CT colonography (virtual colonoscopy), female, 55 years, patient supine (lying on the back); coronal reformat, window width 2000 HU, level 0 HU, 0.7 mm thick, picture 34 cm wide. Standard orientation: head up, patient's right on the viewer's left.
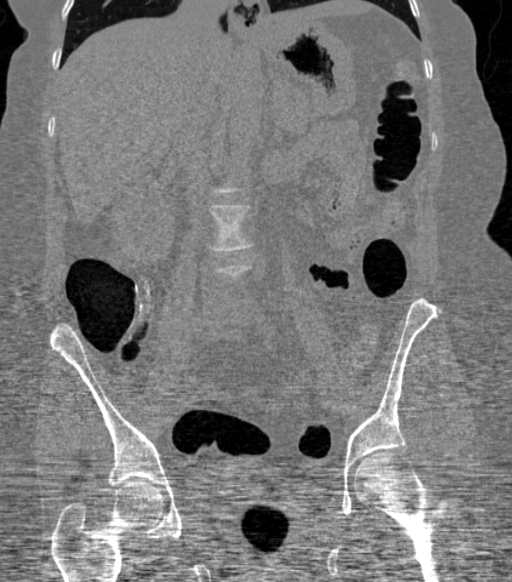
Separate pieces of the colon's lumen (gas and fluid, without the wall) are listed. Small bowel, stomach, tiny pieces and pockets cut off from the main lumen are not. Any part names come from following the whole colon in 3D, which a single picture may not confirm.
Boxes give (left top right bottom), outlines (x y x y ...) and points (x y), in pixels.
6 separate pieces of colon lumen.
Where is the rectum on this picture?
Near the midline, (242 507 287 551), 2.1 cm wide, no fluid.
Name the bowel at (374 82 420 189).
Descending colon near the left colic (splenic) flexure, 2.4 cm wide, gas-filled, no fluid.
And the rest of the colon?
Cecum, on the patient's right, outline (81 259 108 264 133 283 130 287 134 295 132 317 109 351 101 351 83 334 76 309 67 296 68 274 72 264), 3.9 cm wide, gas, with bright residue at its wall.
Sigmoid colon, near the midline, (173 411 269 454), 2.3 cm wide, filled with gas.
Sigmoid colon, on the patient's left, (299 427 329 457), 1.8 cm wide, no fluid.
Descending colon, on the patient's left, (363 239 405 296), 2.7 cm wide, filled with gas.